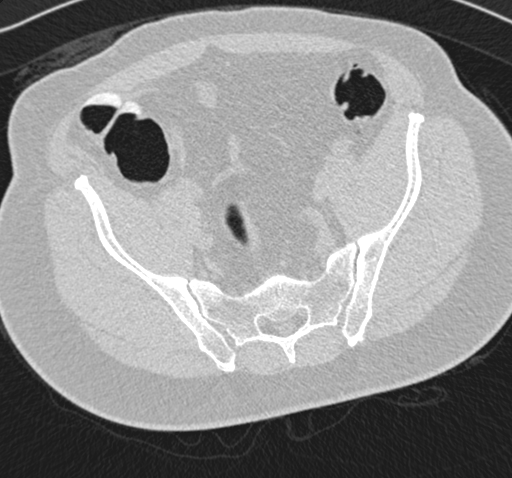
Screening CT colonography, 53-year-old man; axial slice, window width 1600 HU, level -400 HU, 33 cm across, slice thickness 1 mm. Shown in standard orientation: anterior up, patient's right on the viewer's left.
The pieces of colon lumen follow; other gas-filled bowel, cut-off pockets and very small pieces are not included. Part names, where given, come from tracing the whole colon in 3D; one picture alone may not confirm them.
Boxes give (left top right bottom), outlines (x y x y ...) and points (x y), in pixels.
The fluid lies against the front wall of the bowel, so the patient is prone (lying on the front).
Level: about 7 cm below the iliac crests. Colon lumen: 4 pieces.
Cecum, on the patient's right, at (82 94 117 132): 1.9 cm wide, fluid fills about 35%, contrast-tagged, about 330 HU, up to 10 mm deep, fluid at (84 94 117 108). Cecum, on the patient's right, at (105 104 168 180): 3.2 cm wide, under 5% fluid, tagged bright, near 320 HU, up to 7 mm deep, fluid at (127 104 137 114). Sigmoid colon, near the midline, at (228 215 243 236): 0.7 cm wide, gas only. Sigmoid colon near the descending colon, on the patient's left, at (336 69 384 118): 2.3 cm wide, no fluid.